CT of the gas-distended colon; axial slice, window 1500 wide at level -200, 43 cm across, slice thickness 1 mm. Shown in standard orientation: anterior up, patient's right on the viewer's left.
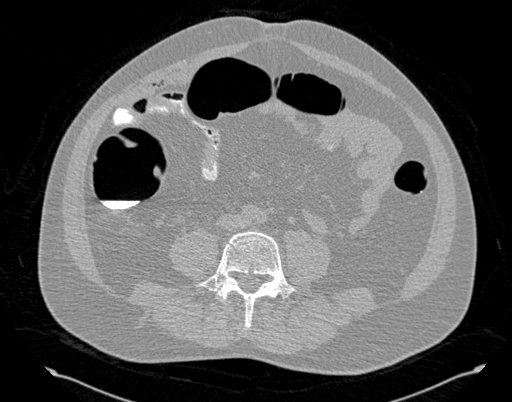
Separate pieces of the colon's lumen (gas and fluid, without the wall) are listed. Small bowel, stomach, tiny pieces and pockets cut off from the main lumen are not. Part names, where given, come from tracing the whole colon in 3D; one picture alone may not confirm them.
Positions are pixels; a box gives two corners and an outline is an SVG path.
Patient supine: fluid settles along the back wall.
Height: about 2 cm above the top of the iliac crests. 4 separate pieces of colon lumen.
1. Ascending colon, on the patient's right: x1=93 y1=128 x2=165 y2=208; 4.8 cm wide; about 5% fluid, contrast-tagged, about 2160 HU, up to 8 mm deep, fluid at x1=103 y1=199 x2=138 y2=208.
2. Sigmoid colon, near the midline: x1=187 y1=58 x2=270 y2=119; 4.4 cm wide; filled with gas.
3. Transverse colon, on the patient's left: x1=277 y1=74 x2=340 y2=114; 3.0 cm wide; filled with gas.
4. Descending colon, on the patient's left: x1=395 y1=161 x2=425 y2=192; 2.1 cm wide; no fluid.